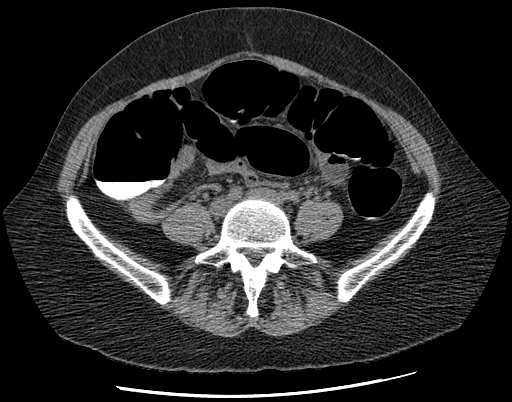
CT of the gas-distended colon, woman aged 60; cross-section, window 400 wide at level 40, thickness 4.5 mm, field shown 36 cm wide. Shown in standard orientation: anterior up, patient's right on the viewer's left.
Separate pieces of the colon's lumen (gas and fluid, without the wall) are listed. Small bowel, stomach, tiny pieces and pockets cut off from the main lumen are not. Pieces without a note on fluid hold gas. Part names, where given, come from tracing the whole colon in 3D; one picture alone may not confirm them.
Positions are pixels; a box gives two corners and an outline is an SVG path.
The fluid lies against the posterior wall of the bowel, so the patient is supine.
Level: about 1 cm below the top of the iliac crests. Colon lumen: 9 pieces.
1. Ascending colon near the cecum, on the patient's right: x1=95 y1=100 x2=178 y2=198; 4.1 cm wide; about 15% fluid, contrast-tagged, about 550 HU, up to 15 mm deep, fluid at x1=97 y1=178 x2=164 y2=198.
2. Upper cecum or lowest ascending colon, on the patient's right: x1=158 y1=101 x2=180 y2=130; 0.7 cm wide.
3. Sigmoid colon, on the patient's right: outline M190 103H197L202 109L211 112L217 118L218 125L226 130L230 137L232 149L227 158L221 160L208 154L201 147V140L196 136L189 135L183 112Z; 2.1 cm wide.
4. Transverse colon, near the midline: x1=204 y1=61 x2=293 y2=114; 3.1 cm wide.
5. Sigmoid colon, near the midline: x1=238 y1=127 x2=306 y2=174; 3.0 cm wide.
6. Transverse colon, on the patient's left: outline M326 91L336 92L338 94V99L329 108L319 123L315 126V114L311 116L309 127L306 129L294 123L292 114L303 99L312 94L311 103L314 105L320 94Z; 1.4 cm wide.
7. Transverse colon, on the patient's left: outline M347 98L364 104L379 123L378 135L382 132L386 135L381 149L368 161L363 160L368 148L360 155L353 156L338 152L332 147L323 150L316 143V133L332 119Z; 3.4 cm wide.
8. Junction of the sigmoid and descending colon, on the patient's left: x1=349 y1=170 x2=400 y2=215; 3.0 cm wide.
9. Transverse colon, on the patient's left: x1=375 y1=147 x2=390 y2=163; 0.7 cm wide.